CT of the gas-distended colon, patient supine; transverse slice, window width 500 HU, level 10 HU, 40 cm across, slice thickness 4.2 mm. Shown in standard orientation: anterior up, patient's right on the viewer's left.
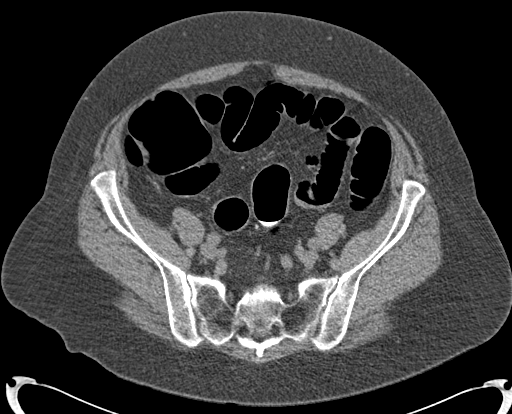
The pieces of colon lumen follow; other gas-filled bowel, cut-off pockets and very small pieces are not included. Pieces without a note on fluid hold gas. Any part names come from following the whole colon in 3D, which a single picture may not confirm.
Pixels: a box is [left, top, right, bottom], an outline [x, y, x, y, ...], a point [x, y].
Level: about 5 cm below the iliac crests. Colon lumen: 5 pieces.
1. Cecum-ascending junction, on the patient's right: [127, 139, 140, 163]; 0.9 cm wide.
2. Cecum, on the patient's right: outline [164, 92, 179, 95, 190, 107, 208, 136, 209, 147, 201, 157, 181, 168, 159, 171, 154, 168, 154, 146, 137, 138, 129, 125, 135, 112, 146, 103, 154, 103]; 4.2 cm wide.
3. Sigmoid colon, near the midline: [216, 199, 247, 228]; 2.2 cm wide.
4. Sigmoid colon, near the midline: [253, 166, 288, 220]; 2.6 cm wide; gas, with bright residue at its wall.
5. Sigmoid-descending junction, on the patient's left: [352, 129, 389, 196]; 2.5 cm wide.